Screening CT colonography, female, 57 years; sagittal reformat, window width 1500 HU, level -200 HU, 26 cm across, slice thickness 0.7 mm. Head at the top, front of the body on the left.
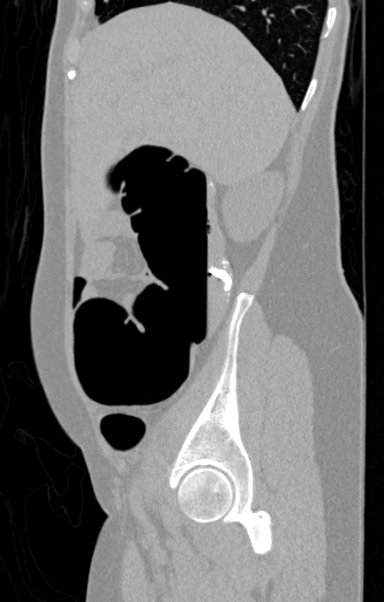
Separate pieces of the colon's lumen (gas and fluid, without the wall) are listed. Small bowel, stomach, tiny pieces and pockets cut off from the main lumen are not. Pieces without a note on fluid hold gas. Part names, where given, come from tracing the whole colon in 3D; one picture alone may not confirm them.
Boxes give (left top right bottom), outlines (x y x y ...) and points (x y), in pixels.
Patient supine (face up): fluid settles along the posterior wall.
The plane lies 8 cm right of the midline. Colon lumen: 2 pieces.
Ascending colon near the hepatic flexure at outline (141 146 166 149 171 152 166 162 179 156 187 163 184 172 195 169 209 179 205 189 213 198 205 204 215 214 212 223 222 235 233 282 223 319 206 322 203 339 189 343 187 375 169 396 152 403 106 404 86 393 77 373 77 310 92 299 112 301 124 309 123 323 131 321 143 334 133 309 137 296 152 283 169 288 152 272 133 229 131 217 142 208 125 211 125 180 118 190 109 182 115 166): 5.4 cm wide, about 10% fluid, up to 19 mm deep, fluid at (206 190 213 202) and (206 205 233 322). Cecum at (101 413 144 450): 2.3 cm wide.